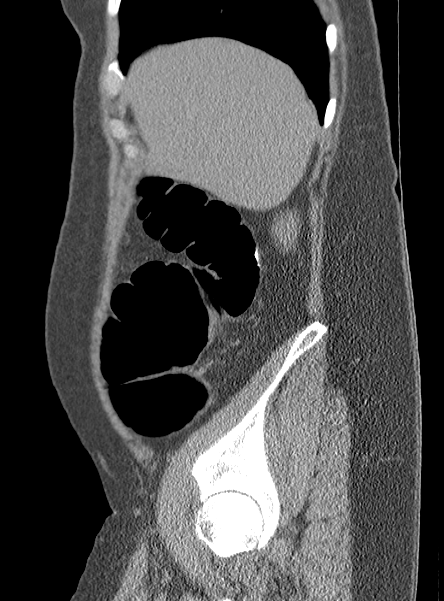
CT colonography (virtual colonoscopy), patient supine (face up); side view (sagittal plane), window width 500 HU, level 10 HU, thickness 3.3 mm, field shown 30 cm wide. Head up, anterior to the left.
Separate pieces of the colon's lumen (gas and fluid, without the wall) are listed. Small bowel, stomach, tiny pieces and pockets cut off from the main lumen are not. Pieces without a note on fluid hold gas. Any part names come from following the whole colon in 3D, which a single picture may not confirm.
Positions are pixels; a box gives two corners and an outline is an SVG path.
The plane lies 9 cm right of the midline. Colon lumen: 3 pieces.
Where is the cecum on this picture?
Stretch from the ascending colon to the cecum, x1=102 y1=263 x2=206 y2=383, 5.5 cm wide; x1=111 y1=376 x2=204 y2=434, 3.5 cm wide.
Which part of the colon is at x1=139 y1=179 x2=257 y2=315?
Ascending colon near the right colic (hepatic) flexure, 3.0 cm wide.